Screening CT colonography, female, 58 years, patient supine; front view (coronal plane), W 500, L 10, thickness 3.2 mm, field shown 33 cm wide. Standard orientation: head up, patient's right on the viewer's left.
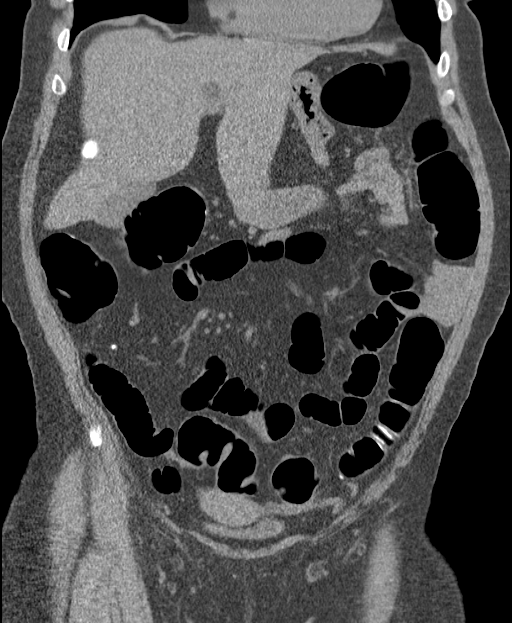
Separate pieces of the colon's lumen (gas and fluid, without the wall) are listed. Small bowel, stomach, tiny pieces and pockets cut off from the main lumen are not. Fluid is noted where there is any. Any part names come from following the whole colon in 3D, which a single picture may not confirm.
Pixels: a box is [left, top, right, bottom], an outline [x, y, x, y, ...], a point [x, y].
The open lumen of the colon shows in 10 places.
1. Colonic loop, on the patient's right: outline [60, 234, 89, 249, 96, 274, 106, 265, 114, 276, 116, 288, 112, 299, 88, 312, 82, 320, 72, 320, 66, 315, 63, 302, 78, 301, 67, 289, 49, 282, 43, 265, 55, 246, 49, 243, 43, 247, 43, 244]; 3.0 cm wide.
2. Colonic loop, on the patient's right: [126, 188, 204, 267]; 3.5 cm wide.
3. Colonic loop, on the patient's right: outline [194, 417, 205, 418, 214, 426, 220, 427, 230, 434, 230, 438, 222, 445, 217, 459, 213, 463, 209, 459, 212, 447, 208, 444, 196, 454, 194, 460, 185, 457, 180, 452, 179, 433, 186, 422, 192, 421]; 1.9 cm wide.
4. Colonic loop, near the midline: outline [238, 440, 245, 445, 247, 451, 253, 456, 253, 467, 248, 473, 241, 477, 237, 488, 224, 490, 219, 485, 220, 469, 230, 457]; 1.6 cm wide.
5. Colonic loop, near the midline: [273, 459, 312, 501]; 1.7 cm wide.
6. Colonic loop, on the patient's left: [323, 64, 406, 125]; 3.6 cm wide.
7. Colonic loop, on the patient's left: outline [365, 439, 371, 439, 377, 445, 381, 454, 378, 459, 368, 467, 363, 467, 355, 473, 346, 473, 341, 467, 342, 460, 348, 453, 355, 453, 355, 445]; 1.5 cm wide; almost all gas.
8. Colonic loop, on the patient's left: outline [420, 318, 434, 324, 442, 351, 412, 409, 406, 413, 401, 425, 393, 428, 381, 420, 382, 407, 388, 400, 396, 399, 391, 392, 398, 394, 400, 391, 390, 378, 394, 366, 399, 364, 403, 333, 411, 321]; 2.7 cm wide; a trace of fluid.
9. Colonic loop, on the patient's left: [414, 123, 444, 153]; 1.6 cm wide.
10. Colonic loop, on the patient's left: [419, 153, 478, 257]; 3.2 cm wide.